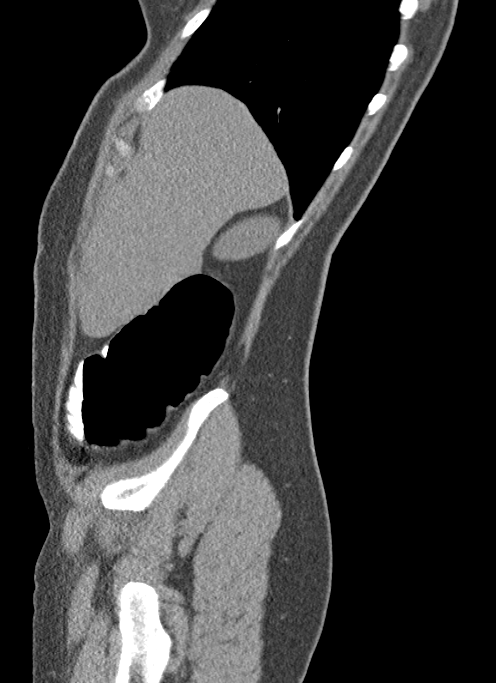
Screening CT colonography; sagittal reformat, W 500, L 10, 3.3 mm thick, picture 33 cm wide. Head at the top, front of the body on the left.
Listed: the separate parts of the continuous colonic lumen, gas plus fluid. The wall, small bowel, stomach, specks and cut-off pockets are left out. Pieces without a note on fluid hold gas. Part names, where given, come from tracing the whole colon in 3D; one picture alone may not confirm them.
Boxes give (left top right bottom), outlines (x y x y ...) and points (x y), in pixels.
Position: prone (face down), as the fluid layers on the front side.
The plane lies 10 cm right of the midline. Colon lumen: one piece.
1. Ascending colon near the cecum: outline (196 276 222 285 232 308 221 349 207 372 201 372 194 386 175 404 166 403 160 420 144 426 141 435 117 435 111 441 96 441 86 435 78 438 70 432 66 404 70 389 76 387 80 364 94 356 106 361 112 340 123 328 151 309 160 308 161 301 176 285); 5.9 cm wide; about 5% fluid, contrast-tagged, about 580 HU, up to 13 mm deep, fluid at (66 362 85 438).